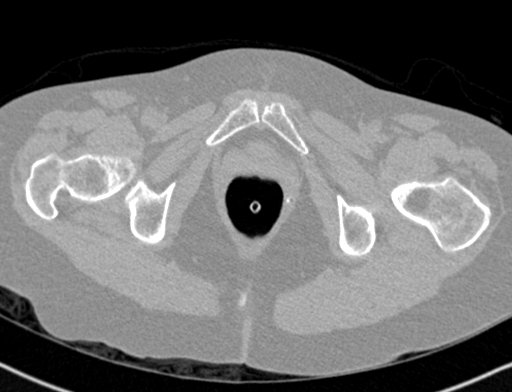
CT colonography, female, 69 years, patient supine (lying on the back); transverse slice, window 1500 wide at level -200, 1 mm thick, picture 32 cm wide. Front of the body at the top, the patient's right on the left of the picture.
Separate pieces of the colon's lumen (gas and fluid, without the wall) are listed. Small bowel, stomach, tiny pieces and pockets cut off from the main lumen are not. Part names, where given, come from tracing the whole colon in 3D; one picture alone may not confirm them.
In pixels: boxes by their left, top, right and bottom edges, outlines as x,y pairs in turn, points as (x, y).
Level: about 15 cm below the top of the iliac crests. One piece of colon lumen.
Rectum, near the midline, at (l=226, t=177, r=282, b=235): 3.2 cm wide, gas only.